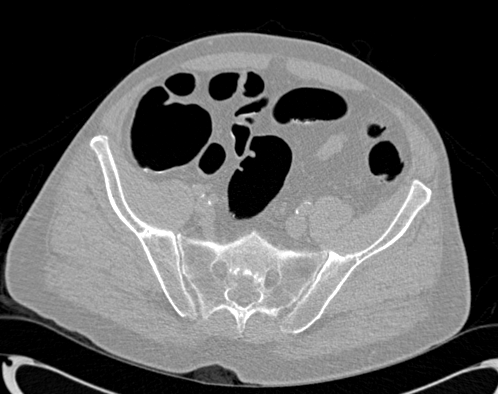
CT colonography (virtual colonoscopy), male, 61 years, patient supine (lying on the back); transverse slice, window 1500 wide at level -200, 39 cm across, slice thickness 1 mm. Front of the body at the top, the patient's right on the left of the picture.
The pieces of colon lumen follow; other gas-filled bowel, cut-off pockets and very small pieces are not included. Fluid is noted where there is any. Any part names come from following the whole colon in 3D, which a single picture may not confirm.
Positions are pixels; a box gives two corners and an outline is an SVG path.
The slice lies about 7 cm below the top of the iliac crests. Colon lumen: 5 pieces.
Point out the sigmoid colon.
Near the midline, outline M263 136H275L287 145L291 153L290 164L282 185L266 205L253 215L239 218L230 210L229 184L237 169L243 171L240 163L248 156H256L255 151L250 149L252 139Z, 3.3 cm wide; on the patient's left, x1=274 y1=88 x2=346 y2=122, 2.5 cm wide; on the patient's left, x1=368 y1=125 x2=384 y2=136, 0.8 cm wide.
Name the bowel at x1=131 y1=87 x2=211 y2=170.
Cecum, 4.8 cm wide.
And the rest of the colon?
Sigmoid-descending junction, on the patient's left, x1=369 y1=141 x2=402 y2=179, 2.2 cm wide.